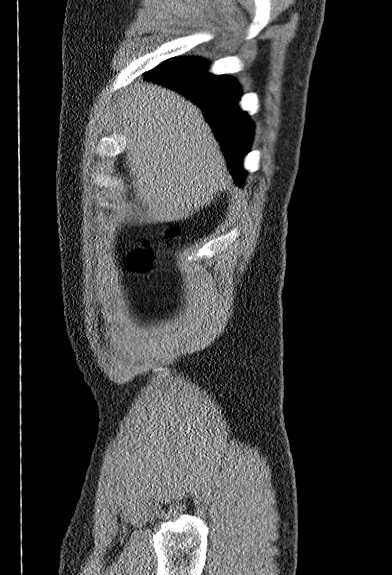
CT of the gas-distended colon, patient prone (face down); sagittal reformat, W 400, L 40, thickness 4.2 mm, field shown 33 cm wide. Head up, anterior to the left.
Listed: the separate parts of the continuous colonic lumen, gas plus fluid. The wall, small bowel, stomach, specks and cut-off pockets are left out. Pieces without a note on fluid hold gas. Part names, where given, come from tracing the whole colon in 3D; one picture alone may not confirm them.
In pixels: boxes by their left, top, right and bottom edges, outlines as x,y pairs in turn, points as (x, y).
The plane lies 14 cm right of the midline. Colon lumen: one piece.
1. Ascending colon near the hepatic flexure: (l=133, t=254, r=146, b=267); 0.9 cm wide.